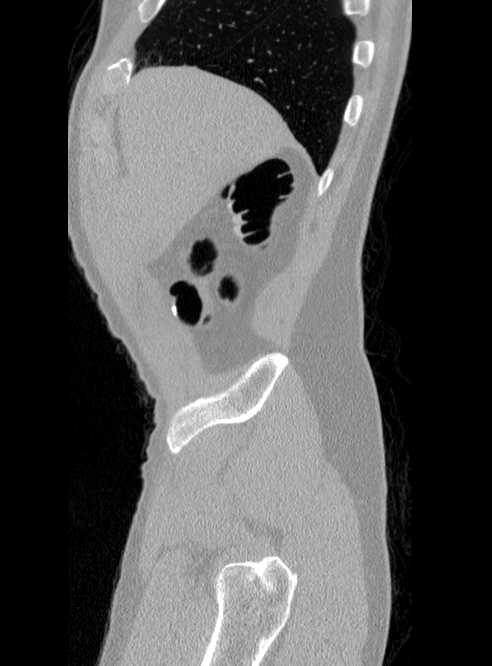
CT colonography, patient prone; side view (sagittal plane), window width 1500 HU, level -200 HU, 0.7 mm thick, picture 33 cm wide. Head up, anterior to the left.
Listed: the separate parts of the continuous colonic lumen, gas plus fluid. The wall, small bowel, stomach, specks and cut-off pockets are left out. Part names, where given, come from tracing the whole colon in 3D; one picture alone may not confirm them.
In pixels: boxes by their left, top, right and bottom edges, outlines as x,y pairs in turn, points as (x, y).
The plane lies 13 cm right of the midline. The open lumen of the colon shows in 4 places.
1. Upper cecum or lowest ascending colon: (l=171, t=282, r=200, b=323); 1.6 cm wide; gas only.
2. Upper cecum or lowest ascending colon: (l=192, t=241, r=214, b=269); 1.2 cm wide; gas only.
3. Ascending colon: (l=222, t=279, r=234, b=298); 0.8 cm wide; filled with gas.
4. Right colic (hepatic) flexure running into the ascending colon: outline (272,159,283,161,287,165,288,169,278,172,276,177,291,175,292,181,288,185,290,190,278,195,277,199,280,200,272,207,265,226,268,234,264,239,248,242,246,237,259,230,248,230,243,234,235,228,234,216,243,216,249,210,247,207,236,212,233,209,236,199,231,198,240,177); 2.7 cm wide; 5% of it is fluid, near 110 HU, up to 7 mm deep, fluid at (l=234, t=216, r=244, b=234).